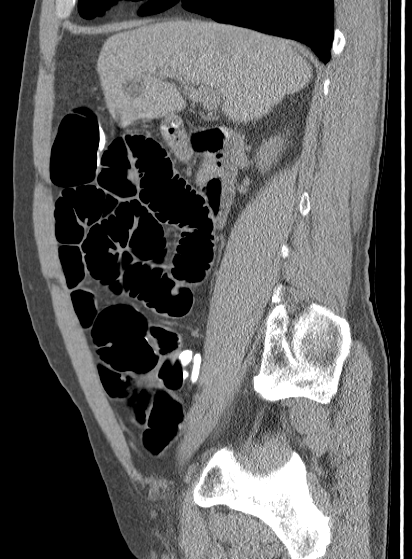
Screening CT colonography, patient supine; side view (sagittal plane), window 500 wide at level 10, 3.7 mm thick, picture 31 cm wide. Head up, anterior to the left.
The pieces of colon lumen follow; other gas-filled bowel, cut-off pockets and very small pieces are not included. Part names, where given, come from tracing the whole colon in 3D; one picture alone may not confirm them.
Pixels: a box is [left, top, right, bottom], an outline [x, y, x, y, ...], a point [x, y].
The plane lies 5 cm right of the midline. 3 separate pieces of colon lumen.
Transverse colon at [51, 115, 103, 185]: 3.4 cm wide, 5% of it is fluid, contrast-tagged, about 940 HU, up to 6 mm deep, fluid at [96, 131, 103, 157]. Cecum at [93, 306, 155, 371]: 2.7 cm wide, gas only. Cecum at [161, 368, 186, 386]: 1.1 cm wide, a trace of fluid.